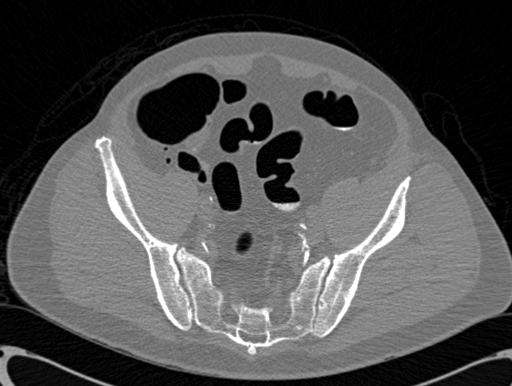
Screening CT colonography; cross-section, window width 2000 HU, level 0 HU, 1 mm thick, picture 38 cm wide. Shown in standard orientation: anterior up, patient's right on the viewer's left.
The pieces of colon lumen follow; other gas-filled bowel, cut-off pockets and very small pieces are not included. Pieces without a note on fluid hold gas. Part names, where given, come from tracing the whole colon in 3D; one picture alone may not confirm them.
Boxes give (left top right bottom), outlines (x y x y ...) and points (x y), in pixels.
Patient supine (lying on the back): fluid settles along the back wall.
Height: about 8 cm below the top of the iliac crests. Colon lumen: 6 pieces.
| Part | Side | Place | Width | Content |
| --- | --- | --- | --- | --- |
| colon | on the patient's right | (137 74 218 143) | 4.0 cm | gas |
| colon | near the midline | (212 163 240 210) | 1.9 cm | gas |
| colon | near the midline | outline (257 104 263 104 269 110 271 116 270 132 260 140 240 139 234 151 223 149 220 143 221 134 226 124 231 120 242 119 248 131 251 133 254 131 255 126 250 118 250 113 252 108) | 1.6 cm | gas |
| colon | near the midline | (238 235 249 249) | 0.5 cm | gas |
| colon | near the midline | outline (291 131 298 133 301 138 298 151 290 158 278 157 275 161 278 164 290 164 293 171 283 185 296 192 298 204 292 209 283 209 273 205 264 187 266 182 278 176 275 173 264 177 259 176 257 156 260 149 268 142) | 1.8 cm | 10% of it is fluid, tagged bright, near 550 HU, up to 7 mm deep, fluid at (272 201 298 209) |
| colon | on the patient's left | (304 91 357 126) | 1.9 cm | gas, with bright residue at its wall |